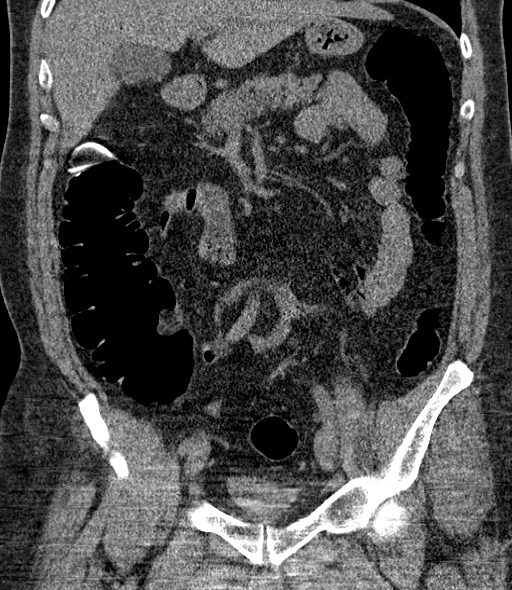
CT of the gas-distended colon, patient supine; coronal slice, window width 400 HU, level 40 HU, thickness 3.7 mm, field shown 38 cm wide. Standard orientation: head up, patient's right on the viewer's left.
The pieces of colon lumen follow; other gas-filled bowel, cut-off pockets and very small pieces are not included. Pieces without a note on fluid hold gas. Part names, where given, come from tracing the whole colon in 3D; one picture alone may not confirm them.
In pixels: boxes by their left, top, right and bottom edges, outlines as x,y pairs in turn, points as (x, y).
Colon lumen: 7 pieces.
Stretch from the ascending colon to the cecum, on the patient's right, at outline (115,165,133,170,141,189,136,197,126,196,131,208,121,205,112,218,133,215,122,227,137,222,132,232,141,230,147,238,143,251,122,254,141,257,128,263,135,269,151,262,155,273,146,285,164,280,173,296,173,306,159,308,154,331,168,339,184,330,189,339,185,385,166,399,130,392,126,374,109,379,103,368,108,362,95,357,107,338,87,347,74,332,73,318,97,305,74,311,66,299,66,280,91,275,67,273,82,264,68,265,63,258,66,249,86,245,60,240,61,224,74,221,63,215,71,204,66,197,71,181): 4.6 cm wide. Ascending colon, on the patient's right, at outline (84,143,96,143,97,145,103,147,110,153,111,159,86,166,72,172,69,169,71,167,68,161,72,152): 1.7 cm wide, both gas and fluid. Upper rectum or lowest sigmoid colon, near the midline, at (l=253, t=419, r=296, b=457): 2.5 cm wide. Descending colon running into the splenic flexure, on the patient's left, at outline (396,29,430,41,446,74,450,108,448,119,442,124,448,132,443,172,436,176,442,180,439,199,443,209,438,214,423,215,407,190,406,179,412,175,407,156,412,150,413,125,403,102,389,85,390,77,375,78,368,67,375,46,387,32): 4.1 cm wide. Sigmoid-descending junction, on the patient's left, at outline (419,331,431,332,434,335,437,340,436,351,430,359,425,360,425,364,422,368,406,374,400,369,399,360,409,346,413,335): 2.0 cm wide. Sigmoid-descending junction, on the patient's left, at (l=420, t=315, r=436, b=326): 0.7 cm wide. Descending colon, on the patient's left, at (l=425, t=223, r=440, b=233): 0.8 cm wide.